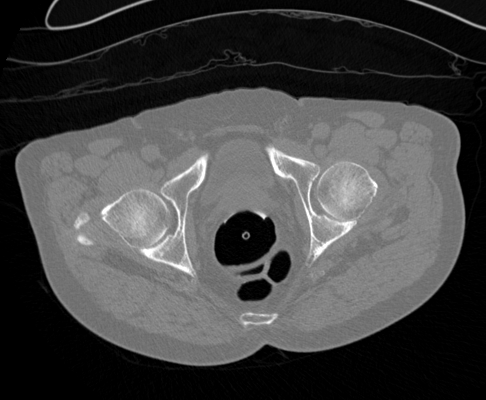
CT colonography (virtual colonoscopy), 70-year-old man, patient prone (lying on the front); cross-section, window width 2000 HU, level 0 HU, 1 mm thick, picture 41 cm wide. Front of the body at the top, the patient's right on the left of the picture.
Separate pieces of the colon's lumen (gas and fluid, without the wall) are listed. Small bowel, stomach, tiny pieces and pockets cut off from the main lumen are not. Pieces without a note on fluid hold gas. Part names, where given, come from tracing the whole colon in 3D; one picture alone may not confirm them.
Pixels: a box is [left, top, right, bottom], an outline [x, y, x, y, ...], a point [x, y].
Level: about 15 cm below the top of the iliac crests. 3 separate pieces of colon lumen.
1. Rectum, near the midline: [215, 212, 275, 264]; 4.0 cm wide; gas, with bright residue at its wall.
2. Rectosigmoid region, near the midline: [238, 279, 270, 299]; 1.6 cm wide.
3. Rectum near the sigmoid colon, near the midline: [268, 252, 289, 281]; 1.5 cm wide.